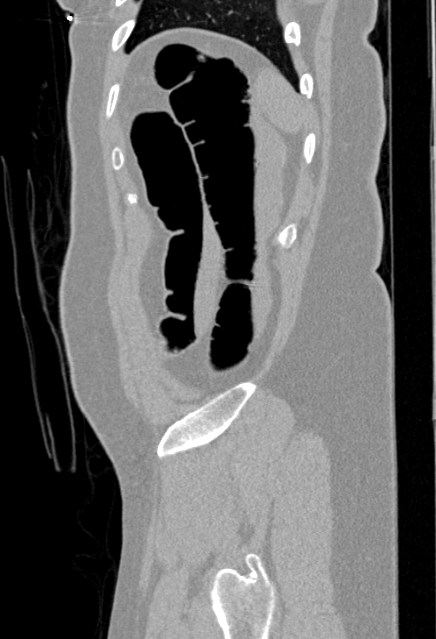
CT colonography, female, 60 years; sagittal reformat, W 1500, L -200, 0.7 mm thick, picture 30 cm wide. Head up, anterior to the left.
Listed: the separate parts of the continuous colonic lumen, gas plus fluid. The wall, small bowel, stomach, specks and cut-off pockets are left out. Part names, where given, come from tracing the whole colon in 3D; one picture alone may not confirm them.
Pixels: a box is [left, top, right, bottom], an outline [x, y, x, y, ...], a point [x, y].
The fluid lies against the posterior wall of the bowel, so the patient is supine.
The plane lies 11 cm left of the midline. Colon lumen: 2 pieces.
1. Sigmoid colon: outline [161, 112, 180, 128, 187, 144, 199, 199, 213, 245, 219, 250, 212, 316, 182, 348, 170, 348, 161, 325, 168, 318, 187, 318, 185, 313, 169, 309, 166, 300, 174, 291, 167, 288, 165, 276, 170, 241, 185, 230, 168, 228, 158, 213, 160, 207, 150, 202, 131, 139, 137, 116]; 3.6 cm wide; 20% of it is fluid, not tagged, about 50 HU, up to 19 mm deep, fluid at [193, 211, 219, 338].
2. Descending colon running into the left colic (splenic) flexure: outline [172, 44, 194, 49, 198, 62, 229, 59, 248, 80, 261, 117, 284, 142, 280, 224, 266, 241, 270, 311, 243, 357, 224, 368, 211, 356, 221, 298, 230, 284, 249, 289, 257, 283, 227, 276, 226, 253, 234, 248, 225, 248, 217, 231, 204, 189, 209, 176, 203, 176, 194, 148, 206, 141, 189, 139, 185, 127, 196, 120, 181, 122, 170, 103, 170, 94, 195, 71, 168, 89, 158, 83, 157, 57]; 5.4 cm wide; 25% of it is fluid, untagged (40 HU), fluid at [241, 84, 286, 338].